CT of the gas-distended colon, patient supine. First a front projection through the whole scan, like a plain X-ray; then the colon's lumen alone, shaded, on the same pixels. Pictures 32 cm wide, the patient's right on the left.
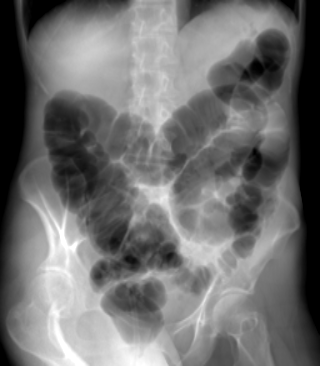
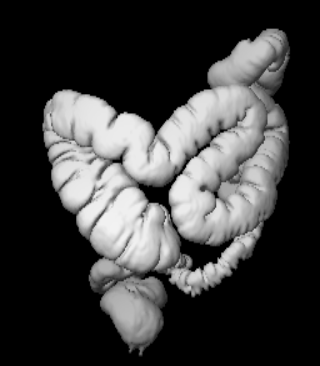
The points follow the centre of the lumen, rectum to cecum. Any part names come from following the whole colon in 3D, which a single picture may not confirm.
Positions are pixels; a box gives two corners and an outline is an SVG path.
Rectum: (x=143, y=346), (x=132, y=315), (x=116, y=300), (x=129, y=300).
Rectosigmoid region: (x=129, y=300), (x=149, y=289), (x=130, y=267).
Sigmoid colon: (x=130, y=267), (x=99, y=283), (x=105, y=269), (x=133, y=261), (x=127, y=233), (x=149, y=244), (x=152, y=262), (x=180, y=264), (x=168, y=258), (x=189, y=287), (x=218, y=273), (x=244, y=248), (x=252, y=229), (x=244, y=212), (x=255, y=198).
Sigmoid-descending junction: (x=255, y=198), (x=226, y=189), (x=248, y=164), (x=247, y=150).
Descending colon: (x=247, y=150), (x=243, y=110), (x=258, y=84), (x=272, y=65), (x=273, y=55).
Splenic flexure: (x=273, y=55), (x=272, y=45), (x=254, y=57).
Transverse colon: (x=254, y=57), (x=225, y=75), (x=239, y=95), (x=266, y=119), (x=274, y=149), (x=263, y=167), (x=256, y=199), (x=231, y=221), (x=196, y=227), (x=188, y=193), (x=212, y=166), (x=242, y=145), (x=251, y=108), (x=219, y=106), (x=189, y=129), (x=164, y=160), (x=136, y=153), (x=107, y=134), (x=99, y=126).
Right colic (hepatic) flexure: (x=99, y=126), (x=71, y=109), (x=64, y=124).
Ascending colon: (x=64, y=124), (x=74, y=159), (x=92, y=189), (x=99, y=195).
Cecum-ascending junction: (x=99, y=195), (x=117, y=224).
Cecum: (x=117, y=224), (x=148, y=242).
Centerline length 196 cm. It holds 1,660 mL of gas and 120 mL of fluid. The largest share of the fluid, 70 mL, is in the transverse colon. Widest in the cecum, 4.1 cm. The splenic flexure is 11 cm and the hepatic flexure 4 cm above the top of the iliac crests. The transverse colon dips 7 cm below the top of the iliac crests.